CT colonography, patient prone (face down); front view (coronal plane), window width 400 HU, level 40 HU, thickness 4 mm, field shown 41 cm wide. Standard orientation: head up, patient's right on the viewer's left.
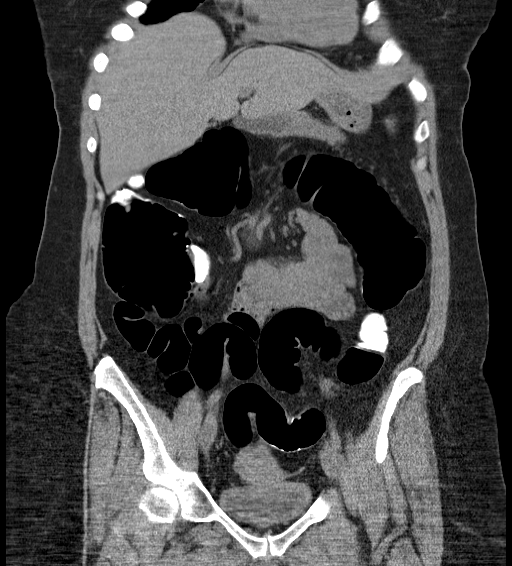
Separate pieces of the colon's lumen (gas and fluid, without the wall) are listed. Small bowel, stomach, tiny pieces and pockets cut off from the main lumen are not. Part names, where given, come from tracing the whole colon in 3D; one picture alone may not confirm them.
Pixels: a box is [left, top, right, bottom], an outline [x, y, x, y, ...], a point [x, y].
Colon lumen: 9 pieces.
1. Cecum near the ascending colon, on the patient's right: [104, 190, 192, 316]; 5.3 cm wide; fluid fills about 5%, tagged bright, near 630 HU, fluid at [108, 190, 148, 203].
2. Transverse colon near the right colic (hepatic) flexure, on the patient's right: outline [226, 129, 238, 133, 245, 148, 236, 166, 232, 206, 228, 212, 203, 213, 198, 206, 189, 206, 180, 199, 147, 188, 146, 178, 154, 166, 203, 144, 207, 132, 216, 131, 219, 141, 227, 146]; 4.9 cm wide; filled with gas.
3. Sigmoid colon, near the midline: outline [246, 384, 261, 388, 281, 409, 288, 430, 306, 413, 314, 411, 320, 414, 324, 426, 316, 440, 288, 450, 271, 443, 259, 432, 258, 410, 249, 409, 244, 414, 248, 435, 243, 441, 236, 442, 226, 430, 225, 407, 229, 395]; 2.2 cm wide; gas-filled, no fluid.
4. Transverse colon, near the midline: [239, 179, 247, 202]; 0.7 cm wide; gas-filled, no fluid.
5. Sigmoid colon, on the patient's left: outline [290, 310, 303, 310, 316, 315, 331, 334, 333, 342, 327, 356, 322, 352, 321, 342, 315, 347, 312, 341, 304, 344, 294, 335, 296, 344, 292, 348, 297, 350, 298, 356, 291, 365, 296, 368, 298, 380, 295, 380, 295, 386, 286, 388, 273, 384, 265, 374, 259, 362, 259, 350, 266, 326, 276, 316]; 2.8 cm wide; filled with gas.
6. Transverse colon, on the patient's left: [286, 160, 301, 182]; 1.0 cm wide; gas-filled, no fluid.
7. Transverse colon, on the patient's left: outline [317, 157, 349, 163, 369, 176, 392, 208, 391, 223, 409, 228, 410, 237, 422, 244, 421, 275, 389, 307, 373, 307, 364, 296, 371, 265, 362, 262, 359, 254, 371, 239, 361, 243, 349, 240, 335, 220, 315, 207, 316, 197, 332, 172, 309, 197, 302, 195, 300, 180, 309, 162]; 4.4 cm wide; no fluid.
8. Junction of the sigmoid and descending colon, on the patient's left: [338, 350, 381, 382]; 2.2 cm wide; no fluid.
9. Descending colon near the sigmoid colon, on the patient's left: [360, 314, 387, 351]; 1.9 cm wide; fluid-filled, almost no gas, tagged bright, near 1160 HU.